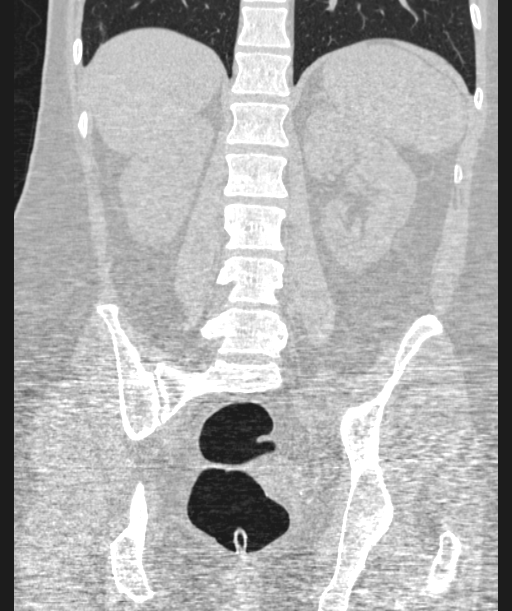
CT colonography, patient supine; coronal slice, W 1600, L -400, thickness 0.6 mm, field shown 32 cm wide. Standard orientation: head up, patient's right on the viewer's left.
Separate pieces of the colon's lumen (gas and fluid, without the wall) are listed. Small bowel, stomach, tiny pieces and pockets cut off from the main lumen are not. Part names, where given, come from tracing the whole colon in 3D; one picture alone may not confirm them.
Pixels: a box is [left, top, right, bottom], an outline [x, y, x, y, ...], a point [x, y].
Colon lumen: 2 pieces.
| Part | Side | Place | Width | Content |
| --- | --- | --- | --- | --- |
| rectum | near the midline | [188, 469, 288, 551] | 3.8 cm | gas, with bright residue at its wall |
| rectosigmoid region | near the midline | [200, 403, 274, 463] | 3.3 cm | gas-filled, no fluid |